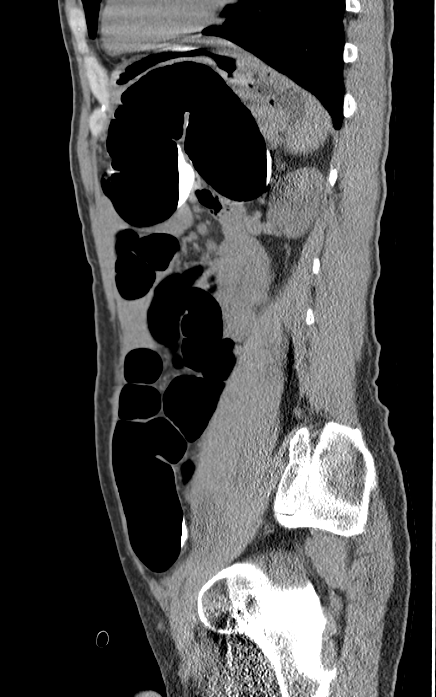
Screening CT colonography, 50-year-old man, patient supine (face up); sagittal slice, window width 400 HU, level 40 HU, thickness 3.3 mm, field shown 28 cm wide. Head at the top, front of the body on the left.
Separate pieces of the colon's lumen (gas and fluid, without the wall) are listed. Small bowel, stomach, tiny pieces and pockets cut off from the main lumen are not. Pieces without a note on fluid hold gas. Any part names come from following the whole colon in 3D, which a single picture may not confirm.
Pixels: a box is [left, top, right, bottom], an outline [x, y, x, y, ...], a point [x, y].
The plane lies 4 cm left of the midline. The open lumen of the colon shows in 2 places.
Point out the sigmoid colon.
[113, 419, 186, 569], 3.6 cm wide, under 5% fluid, tagged bright, near 1100 HU, up to 5 mm deep, fluid at [180, 524, 186, 546].
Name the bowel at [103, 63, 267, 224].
Transverse colon, 4.6 cm wide, about 5% fluid, contrast-tagged, about 1260 HU, up to 12 mm deep, fluid at [176, 151, 193, 206].